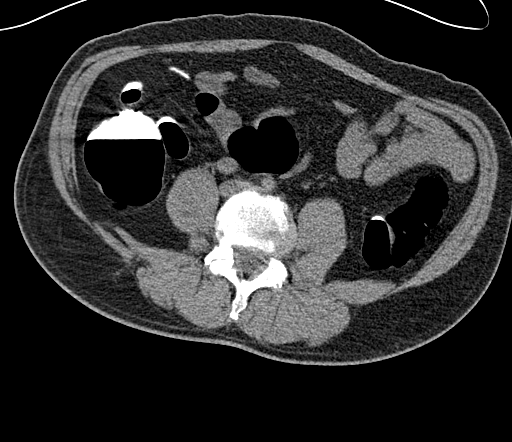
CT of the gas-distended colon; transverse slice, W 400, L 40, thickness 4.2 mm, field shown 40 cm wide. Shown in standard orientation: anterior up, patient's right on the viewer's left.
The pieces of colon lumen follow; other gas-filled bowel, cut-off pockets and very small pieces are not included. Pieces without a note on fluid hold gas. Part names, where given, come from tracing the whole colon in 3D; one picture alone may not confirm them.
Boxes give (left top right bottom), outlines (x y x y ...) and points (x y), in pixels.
Patient prone (lying on the front): fluid settles along the front wall.
The slice lies at the iliac crests. The open lumen of the colon shows in 5 places.
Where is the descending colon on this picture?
On the patient's left, (363 221 389 267), 1.8 cm wide, gas-filled; some tagged residue lies along the wall; on the patient's left, (394 246 408 264), 1.0 cm wide.
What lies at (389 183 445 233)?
Junction of the sigmoid and descending colon, 2.1 cm wide.
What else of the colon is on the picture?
Cecum, on the patient's right, (85 111 163 202), 5.7 cm wide, about 30% fluid, tagged (760 HU), up to 24 mm deep, fluid at (88 111 159 141).
Sigmoid colon, near the midline, (230 119 297 172), 3.5 cm wide.